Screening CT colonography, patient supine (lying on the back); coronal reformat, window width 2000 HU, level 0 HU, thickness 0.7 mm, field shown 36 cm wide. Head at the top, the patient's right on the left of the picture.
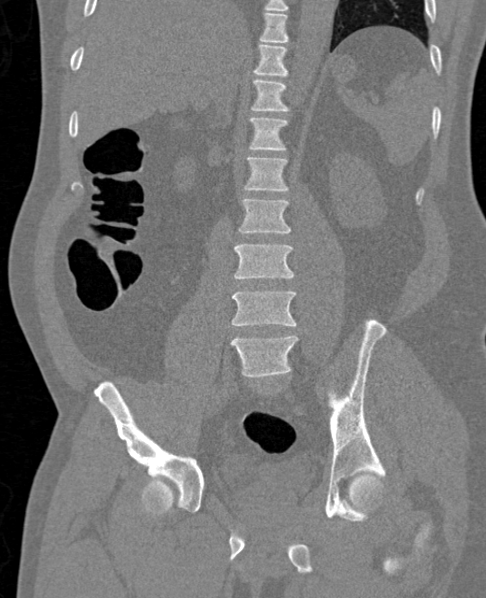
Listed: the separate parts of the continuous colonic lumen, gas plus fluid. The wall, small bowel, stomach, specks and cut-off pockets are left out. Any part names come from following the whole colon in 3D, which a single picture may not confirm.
Positions are pixels; a box gives two corners and an outline is an SVG path.
Colon lumen: 6 pieces.
Upper cecum or lowest ascending colon, on the patient's right, at outline M76 240H83L94 248L97 258L104 262L115 283L116 295L109 306L103 309L87 307L78 295L77 280L70 268L68 255Z: 2.9 cm wide, gas-filled, no fluid. Right colic (hepatic) flexure, on the patient's right, at x1=84 y1=129 x2=142 y2=173: 2.9 cm wide, no fluid. Ascending colon near the right colic (hepatic) flexure, on the patient's right, at x1=92 y1=177 x2=142 y2=225: 2.1 cm wide, filled with gas. Upper cecum or lowest ascending colon, on the patient's right, at outline M100 225L132 229L134 231L133 237L130 239H124V242H122L107 235L106 233H101L92 226Z: 1.0 cm wide, gas-filled, no fluid. Upper cecum or lowest ascending colon, on the patient's right, at x1=114 y1=251 x2=141 y2=288: 1.8 cm wide, gas-filled; some tagged residue lies along the wall. Upper rectum or lowest sigmoid colon, near the midline, at x1=244 y1=413 x2=295 y2=452: 2.5 cm wide, filled with gas.